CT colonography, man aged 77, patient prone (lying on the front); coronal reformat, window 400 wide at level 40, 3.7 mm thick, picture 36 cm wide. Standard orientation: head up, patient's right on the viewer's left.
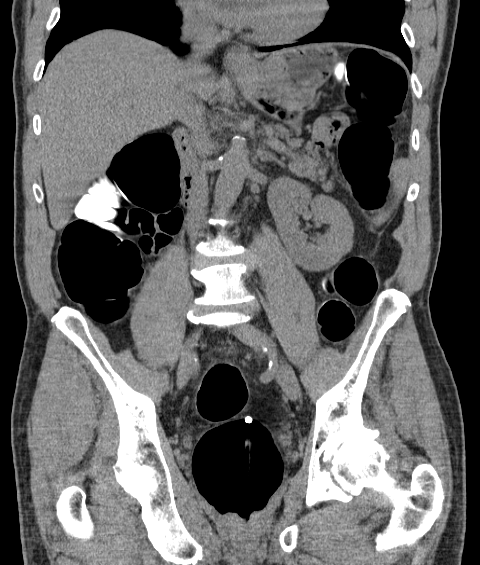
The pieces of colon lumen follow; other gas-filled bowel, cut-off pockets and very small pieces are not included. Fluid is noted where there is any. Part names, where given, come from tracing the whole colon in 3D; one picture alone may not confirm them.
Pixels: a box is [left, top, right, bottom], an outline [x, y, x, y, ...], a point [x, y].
11 separate pieces of colon lumen.
Ascending colon, on the patient's right, at [59, 221, 141, 302]: 4.5 cm wide. Ascending colon near the right colic (hepatic) flexure, on the patient's right, at [76, 177, 118, 220]: 2.2 cm wide, filled with fluid, tagged bright, near 1140 HU. Ascending colon, on the patient's right, at [89, 301, 125, 320]: 1.3 cm wide. Right colic (hepatic) flexure, on the patient's right, at [113, 135, 178, 209]: 4.5 cm wide, gas-filled; some tagged residue lies along the wall. Rectum, near the midline, at [193, 421, 281, 514]: 3.7 cm wide, gas, with bright residue at its wall. Upper rectum or lowest sigmoid colon, near the midline, at [198, 367, 246, 420]: 3.3 cm wide. Junction of the sigmoid and descending colon, on the patient's left, at [319, 301, 353, 339]: 2.2 cm wide. Descending colon, on the patient's left, at [335, 259, 375, 303]: 2.8 cm wide. Descending colon, on the patient's left, at [339, 124, 392, 207]: 3.9 cm wide. Left colic (splenic) flexure, on the patient's left, at outline [356, 50, 372, 51, 403, 71, 406, 86, 397, 112, 376, 103, 368, 94, 367, 83, 349, 78, 348, 60]: 2.8 cm wide. Left colic (splenic) flexure, on the patient's left, at outline [364, 106, 369, 106, 380, 111, 385, 114, 390, 119, 390, 121, 383, 123, 364, 118, 361, 112, 361, 108]: 1.0 cm wide.